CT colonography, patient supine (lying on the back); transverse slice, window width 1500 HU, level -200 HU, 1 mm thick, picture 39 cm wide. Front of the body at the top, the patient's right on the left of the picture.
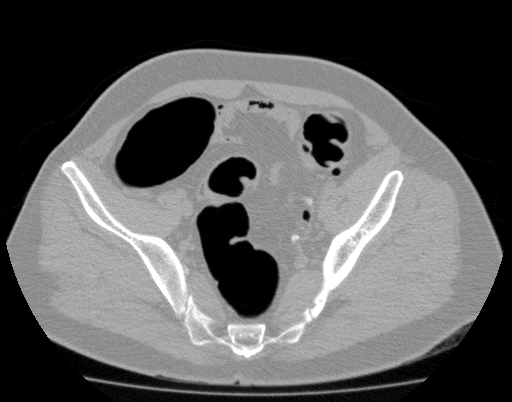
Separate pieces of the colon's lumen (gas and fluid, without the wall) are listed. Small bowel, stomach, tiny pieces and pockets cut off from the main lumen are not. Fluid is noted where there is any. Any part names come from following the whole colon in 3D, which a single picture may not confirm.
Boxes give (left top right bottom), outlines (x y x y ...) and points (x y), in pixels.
Height: about 9 cm below the iliac crests. The open lumen of the colon shows in 4 places.
Cecum, on the patient's right, at (116 98 214 186): 5.0 cm wide. Sigmoid colon near the rectum, near the midline, at outline (234 203 243 207 247 229 244 235 232 236 228 244 246 241 254 250 268 254 276 264 277 280 271 300 264 310 253 315 239 313 223 296 204 255 197 224 205 208): 4.4 cm wide. Sigmoid colon, near the midline, at (209 158 255 195): 2.1 cm wide. Sigmoid colon, on the patient's left, at outline (312 115 319 115 330 124 343 125 346 131 346 137 343 141 335 137 327 140 341 151 342 155 338 160 326 159 323 161 324 165 322 165 313 155 313 143 304 134 304 125): 1.9 cm wide.
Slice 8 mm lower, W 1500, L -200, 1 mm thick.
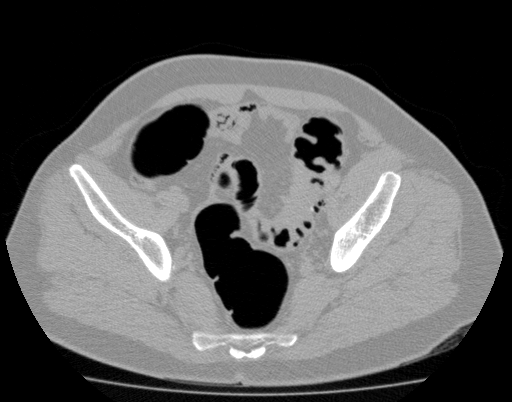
5 separate pieces of colon lumen.
Cecum, on the patient's right, at (133 105 208 176): 4.0 cm wide. Sigmoid colon near the rectum, near the midline, at outline (217 204 230 206 238 219 238 228 228 235 231 239 243 239 253 251 274 256 285 270 285 291 274 316 263 325 239 325 233 318 234 310 225 306 216 289 219 275 211 277 206 270 195 222 202 210): 4.9 cm wide. Sigmoid colon, near the midline, at (235 161 257 203): 1.2 cm wide. Sigmoid colon, near the midline, at (275 230 288 245): 0.8 cm wide. Sigmoid colon, on the patient's left, at outline (312 118 324 119 335 126 337 132 333 136 340 143 340 153 335 157 335 160 338 162 337 165 334 162 329 162 321 155 315 156 311 160 313 165 323 168 321 171 310 168 302 158 296 156 298 151 295 145 296 139 302 138 313 145 318 142 318 138 315 135 304 131 304 125 308 124): 1.7 cm wide.
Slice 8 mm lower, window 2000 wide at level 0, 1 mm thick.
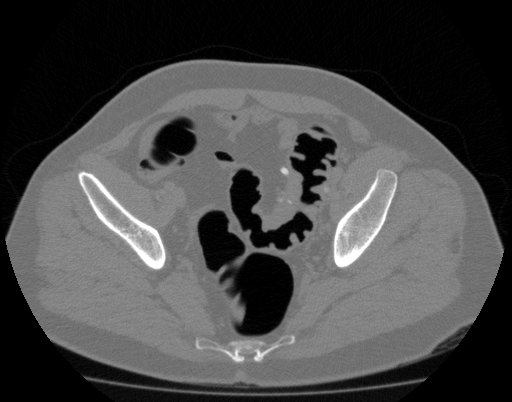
5 separate pieces of colon lumen.
Cecum, on the patient's right, at (154 120 194 161): 2.1 cm wide. Sigmoid colon near the rectum, on the patient's right, at outline (216 211 224 214 227 220 226 231 233 234 242 243 243 251 215 270 208 267 198 227 199 222 206 214): 2.5 cm wide. Rectosigmoid region, near the midline, at outline (256 253 279 258 287 265 292 290 278 324 263 333 245 334 237 329 243 324 246 303 242 300 241 292 233 290 236 275 231 273 224 278 223 275 227 271 236 273 247 258): 4.0 cm wide. Sigmoid colon, near the midline, at outline (240 170 249 171 258 180 255 190 259 198 251 206 250 212 260 219 261 231 263 233 275 231 291 221 296 214 301 213 311 222 311 228 301 232 303 236 301 240 294 231 291 231 288 235 290 244 285 248 277 247 272 241 262 246 253 243 250 237 252 230 243 228 232 205 230 190 234 182 233 178): 1.9 cm wide. Sigmoid colon, on the patient's left, at outline (301 134 306 134 320 142 324 138 330 139 335 144 333 152 326 152 324 157 319 160 325 168 316 167 311 171 313 176 321 176 324 179 320 183 309 187 308 190 310 192 318 195 318 199 309 203 302 200 304 176 293 166 291 159 295 158 300 161 306 159 304 153 295 150 295 147 299 144 298 136): 1.5 cm wide.